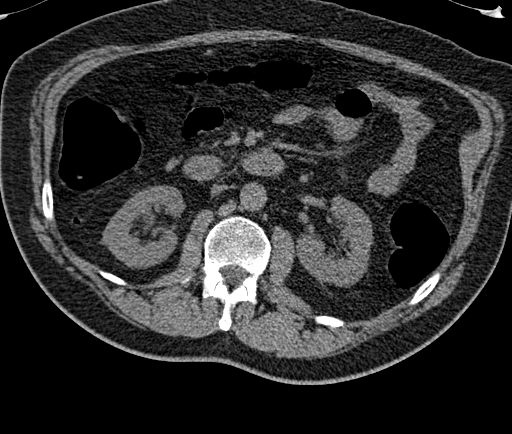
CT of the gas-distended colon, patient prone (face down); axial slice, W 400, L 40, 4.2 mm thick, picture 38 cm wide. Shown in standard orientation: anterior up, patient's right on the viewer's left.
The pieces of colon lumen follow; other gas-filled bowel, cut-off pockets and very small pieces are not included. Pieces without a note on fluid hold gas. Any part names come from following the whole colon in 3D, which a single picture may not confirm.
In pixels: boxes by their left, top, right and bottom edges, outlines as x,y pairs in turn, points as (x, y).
Level: about 10 cm above the iliac crests. The open lumen of the colon shows in 4 places.
1. Upper cecum or lowest ascending colon, on the patient's right: (l=60, t=101, r=139, b=188); 4.6 cm wide.
2. Transverse colon, on the patient's right: (l=179, t=74, r=194, b=82); 0.5 cm wide.
3. Transverse colon, on the patient's left: (l=259, t=62, r=309, b=88); 1.8 cm wide.
4. Descending colon, on the patient's left: (l=390, t=206, r=447, b=285); 3.2 cm wide.